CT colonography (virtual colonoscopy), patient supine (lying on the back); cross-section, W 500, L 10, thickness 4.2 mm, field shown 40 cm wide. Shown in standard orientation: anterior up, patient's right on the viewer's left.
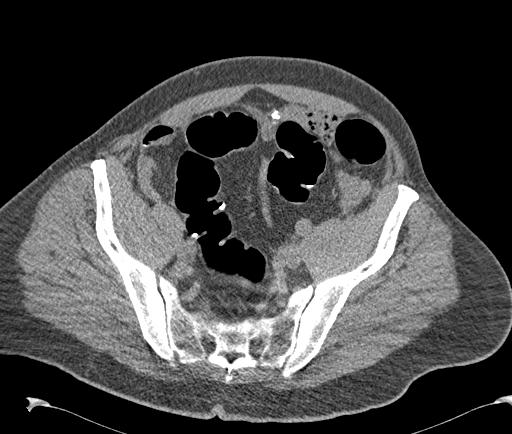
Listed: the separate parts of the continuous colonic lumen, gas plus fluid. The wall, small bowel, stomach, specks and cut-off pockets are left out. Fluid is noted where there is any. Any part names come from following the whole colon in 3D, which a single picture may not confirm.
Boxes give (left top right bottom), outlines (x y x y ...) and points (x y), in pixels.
Level: about 8 cm below the iliac crests. The open lumen of the colon shows in 4 places.
Sigmoid colon, on the patient's right, at outline (188 154 209 161 218 178 215 193 204 198 207 203 217 205 210 214 213 217 223 215 229 224 228 232 217 241 217 247 233 241 242 246 244 253 256 251 263 263 256 277 213 264 199 240 209 233 209 229 189 229 187 222 192 214 182 210 176 202 178 170 182 158): 2.9 cm wide, gas, with bright residue at its wall. Sigmoid colon, on the patient's right, at (187 113 255 155): 2.7 cm wide. Sigmoid colon, on the patient's left, at outline (285 123 293 123 305 134 313 137 310 144 313 146 319 143 324 156 322 170 316 175 314 182 298 183 298 186 306 191 305 197 300 200 289 198 268 179 270 165 278 153 287 160 296 156 292 150 278 142 278 130): 2.3 cm wide. Sigmoid colon, on the patient's left, at (337 120 383 162): 2.3 cm wide.
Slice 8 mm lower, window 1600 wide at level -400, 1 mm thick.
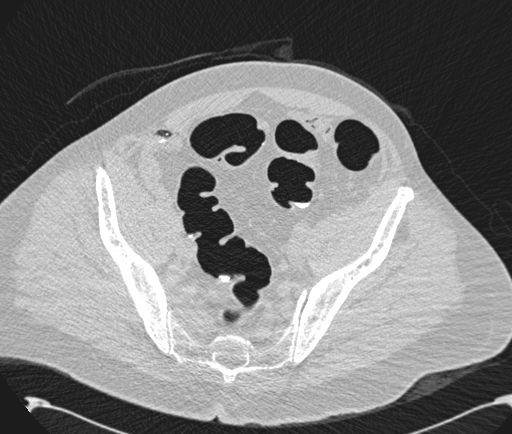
The open lumen of the colon shows in 5 places.
Sigmoid colon near the rectum, on the patient's right, at outline (190 168 201 168 213 177 212 189 198 195 213 196 217 202 211 211 221 209 231 220 232 231 219 238 218 244 223 246 237 237 246 248 255 249 267 260 268 282 256 289 257 298 249 305 233 289 246 279 243 273 222 272 216 277 199 262 196 239 202 232 186 231 183 220 186 212 178 204 182 177): 2.4 cm wide, gas, with bright residue at its wall. Sigmoid colon, near the midline, at outline (229 114 251 116 255 120 256 129 262 131 264 135 256 150 235 165 229 163 225 157 230 153 245 152 247 149 244 145 234 143 214 156 206 157 195 150 190 140 193 131 201 123): 2.6 cm wide. Sigmoid colon, on the patient's left, at (268 157 313 207): 2.3 cm wide, 5% of it is fluid, contrast-tagged, about 690 HU, up to 5 mm deep, fluid at (292 201 309 207). Sigmoid colon, on the patient's left, at (275 120 316 152): 2.3 cm wide. Sigmoid colon, on the patient's left, at (335 120 378 170): 2.8 cm wide.
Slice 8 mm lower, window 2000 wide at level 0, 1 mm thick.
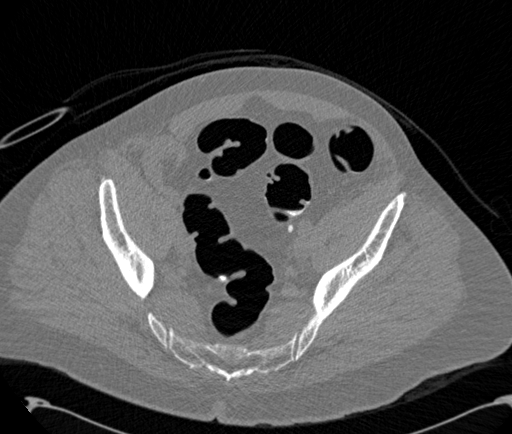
The open lumen of the colon shows in 5 places.
Sigmoid colon near the rectum, on the patient's right, at outline (189 195 209 198 206 207 222 215 228 233 217 238 218 244 234 240 271 268 272 280 264 287 268 297 257 317 232 334 216 327 212 313 220 303 232 307 237 304 226 287 247 272 240 268 214 276 202 269 196 255 195 238 199 232 189 232 183 218): 2.4 cm wide, gas-filled; some tagged residue lies along the wall. Sigmoid colon, near the midline, at (198 119 265 175): 2.0 cm wide. Sigmoid colon, near the midline, at (266 164 310 216): 2.3 cm wide, fluid fills about 5%, contrast-tagged, about 620 HU, up to 7 mm deep, fluid at (286 208 302 216). Sigmoid colon, near the midline, at (273 123 311 158): 2.5 cm wide. Sigmoid colon, on the patient's left, at (330 127 372 170): 2.5 cm wide.